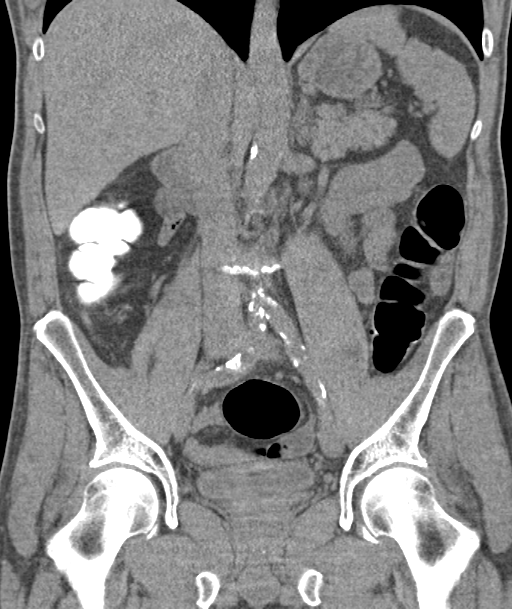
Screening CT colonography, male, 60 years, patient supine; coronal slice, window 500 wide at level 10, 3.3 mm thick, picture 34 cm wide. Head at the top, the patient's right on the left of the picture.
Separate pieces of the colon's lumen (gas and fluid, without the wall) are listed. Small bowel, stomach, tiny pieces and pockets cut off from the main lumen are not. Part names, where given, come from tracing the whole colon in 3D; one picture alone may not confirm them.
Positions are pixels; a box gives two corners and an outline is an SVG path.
Colon lumen: 6 pieces.
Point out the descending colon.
Descending colon near the sigmoid colon, on the patient's left, outline M392 276L393 278L400 279L401 281L405 282L408 286L419 293V298L415 303L413 301L405 300L404 298L383 297L382 290L384 284L387 279L391 278Z, 1.3 cm wide, filled with gas; on the patient's left, outline M408 229H413L422 238L428 247L433 249L435 253L430 259H411L410 257H407L403 254L401 246L404 234Z, 1.6 cm wide, gas-filled, no fluid; on the patient's left, x1=419 y1=185 x2=462 y2=247, 2.5 cm wide, no fluid.
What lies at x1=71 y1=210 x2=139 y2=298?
Ascending colon near the cecum, 2.3 cm wide, filled with fluid, tagged bright, near 920 HU.
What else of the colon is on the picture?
Upper rectum or lowest sigmoid colon, near the midline, x1=224 y1=381 x2=297 y2=436, 3.6 cm wide, no fluid.
Sigmoid-descending junction, on the patient's left, x1=375 y1=304 x2=423 y2=370, 2.5 cm wide, gas only.